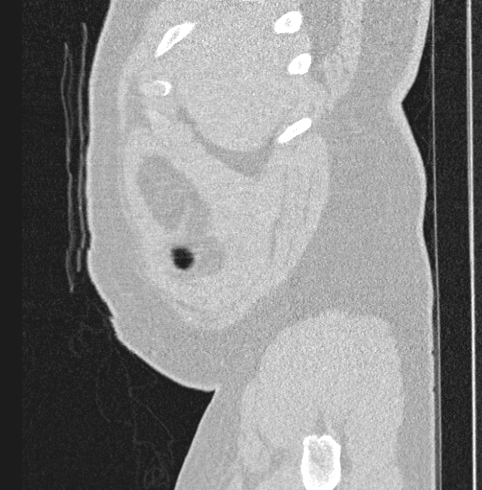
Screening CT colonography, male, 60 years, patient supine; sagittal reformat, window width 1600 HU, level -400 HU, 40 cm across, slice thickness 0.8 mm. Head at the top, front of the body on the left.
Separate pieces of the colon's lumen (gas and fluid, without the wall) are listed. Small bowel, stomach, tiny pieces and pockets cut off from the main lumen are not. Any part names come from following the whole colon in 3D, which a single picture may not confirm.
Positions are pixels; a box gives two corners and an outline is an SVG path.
The plane lies 14 cm right of the midline. Colon lumen: one piece.
| Part | Place | Width | Content |
| --- | --- | --- | --- |
| ascending colon | x1=174 y1=249 x2=191 y2=267 | 1.2 cm | no fluid |